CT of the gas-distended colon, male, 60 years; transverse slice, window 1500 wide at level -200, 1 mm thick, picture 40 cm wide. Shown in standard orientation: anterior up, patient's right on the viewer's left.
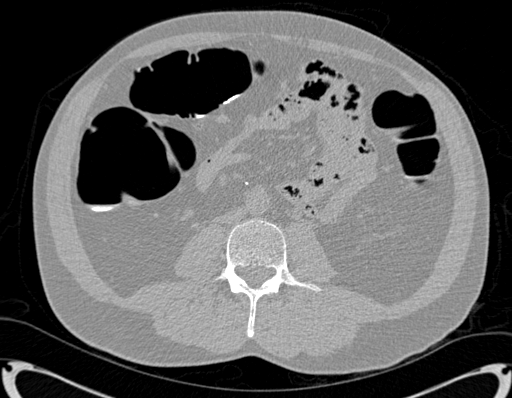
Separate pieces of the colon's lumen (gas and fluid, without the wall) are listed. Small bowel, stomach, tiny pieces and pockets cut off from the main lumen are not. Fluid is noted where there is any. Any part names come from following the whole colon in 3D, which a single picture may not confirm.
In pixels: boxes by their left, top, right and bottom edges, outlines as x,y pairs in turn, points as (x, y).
Position: supine (face up), as the fluid layers on the posterior side.
Height: about 3 cm above the iliac crests. 5 separate pieces of colon lumen.
Ascending colon near the cecum, on the patient's right, at (l=77, t=107, r=179, b=211): 5.6 cm wide, under 5% fluid, tagged (540 HU), up to 7 mm deep, fluid at (l=87, t=203, r=116, b=211). Transverse colon, on the patient's right, at (l=130, t=48, r=251, b=117): 4.0 cm wide, gas-filled; some tagged residue lies along the wall. Upper cecum or lowest ascending colon, on the patient's right, at outline (163,127,178,131,184,134,191,141,194,148,194,160,187,169,181,167,169,141,166,138): 1.6 cm wide. Descending colon, on the patient's left, at (l=372, t=91, r=435, b=138): 2.8 cm wide. Descending colon, on the patient's left, at (l=398, t=139, r=438, b=174): 2.5 cm wide.